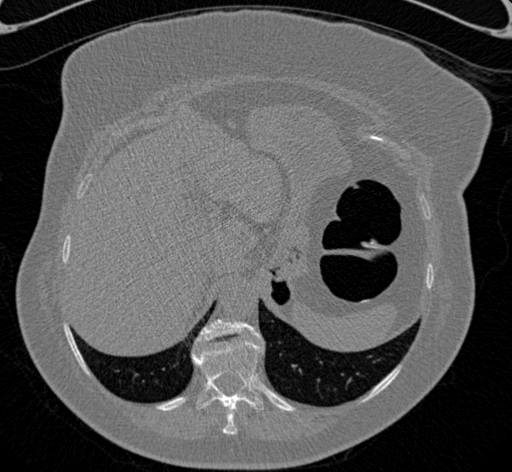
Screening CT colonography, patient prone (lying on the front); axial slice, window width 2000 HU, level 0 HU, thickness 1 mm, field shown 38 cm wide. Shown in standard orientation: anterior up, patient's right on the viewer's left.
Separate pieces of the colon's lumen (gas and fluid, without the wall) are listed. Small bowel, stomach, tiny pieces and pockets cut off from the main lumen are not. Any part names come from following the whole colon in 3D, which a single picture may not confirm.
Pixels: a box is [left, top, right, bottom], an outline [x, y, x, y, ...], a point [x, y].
The slice lies about 15 cm above the iliac crests. 2 separate pieces of colon lumen.
Loop of colon, on the patient's left, at [320, 253, 396, 301]: 3.2 cm wide, gas-filled, no fluid. Loop of colon, on the patient's left, at [323, 180, 400, 248]: 3.9 cm wide, gas-filled, no fluid.
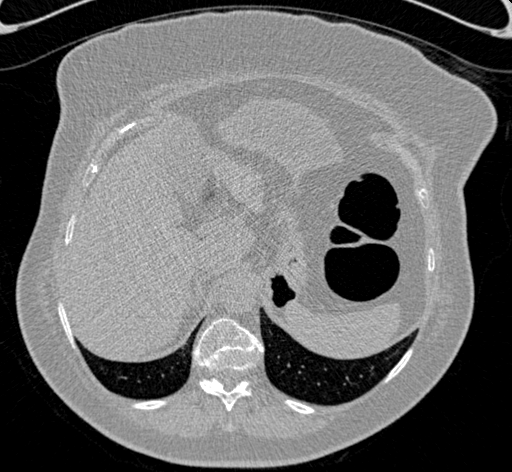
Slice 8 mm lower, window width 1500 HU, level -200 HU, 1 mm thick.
Colon lumen: 3 pieces.
Loop of colon, on the patient's left, at [325, 244, 398, 300]: 4.0 cm wide, gas only. Loop of colon, on the patient's left, at [330, 227, 359, 243]: 1.2 cm wide, gas-filled, no fluid. Loop of colon, on the patient's left, at [339, 174, 399, 239]: 3.7 cm wide, gas-filled, no fluid.
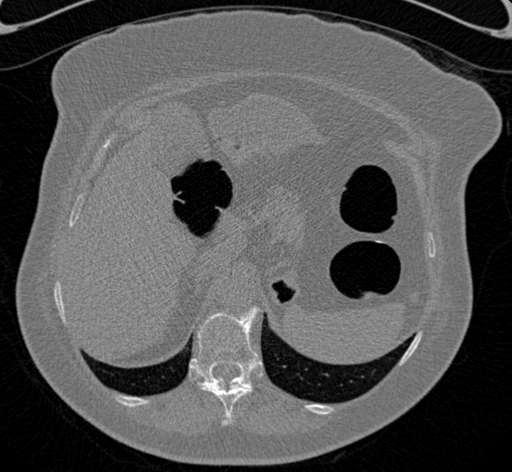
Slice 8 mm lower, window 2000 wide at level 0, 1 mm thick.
3 separate pieces of colon lumen.
Loop of colon, near the midline, at [171, 161, 231, 235]: 3.3 cm wide, filled with gas. Loop of colon, on the patient's left, at [330, 241, 399, 297]: 3.7 cm wide, filled with gas. Loop of colon, on the patient's left, at [340, 166, 396, 232]: 3.8 cm wide, gas only.